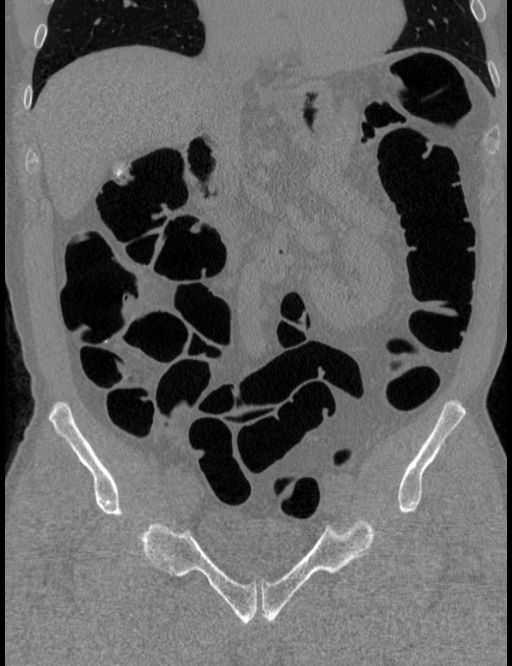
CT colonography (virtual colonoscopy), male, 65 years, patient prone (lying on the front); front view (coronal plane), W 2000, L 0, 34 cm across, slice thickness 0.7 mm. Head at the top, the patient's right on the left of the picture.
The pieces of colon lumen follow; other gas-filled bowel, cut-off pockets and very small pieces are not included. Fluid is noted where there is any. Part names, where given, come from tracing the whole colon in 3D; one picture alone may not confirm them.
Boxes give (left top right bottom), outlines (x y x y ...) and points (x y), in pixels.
Colon lumen: 9 pieces.
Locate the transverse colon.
On the patient's right, outline (161 149 176 151 182 159 180 174 187 191 186 199 173 209 162 201 158 206 160 210 150 214 152 222 165 217 161 224 127 241 119 240 101 216 97 198 110 181 119 187 134 181 131 171 135 161), 3.2 cm wide; on the patient's right, outline (152 235 157 236 153 243 153 250 149 262 146 264 144 262 137 262 130 256 126 248 129 244 138 240 139 238), 1.4 cm wide; on the patient's right, (154 217 225 280), 2.9 cm wide.
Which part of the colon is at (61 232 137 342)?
Cecum-ascending junction, 3.8 cm wide.
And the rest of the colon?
Sigmoid colon, near the midline, outline (204 418 219 420 230 432 231 457 249 485 249 494 238 504 221 500 215 493 199 461 206 452 203 448 192 446 190 441 192 424), 2.2 cm wide.
Sigmoid colon, on the patient's left, (282 478 318 517), 1.8 cm wide.
Descending colon, on the patient's left, outline (398 129 410 129 425 138 426 150 420 155 424 160 434 146 450 149 459 178 450 186 460 185 467 213 462 219 470 223 474 232 473 245 465 248 473 253 474 260 469 316 465 329 458 332 459 345 450 351 425 345 410 327 410 318 418 311 446 317 457 317 459 313 446 306 449 302 445 299 420 300 413 293 407 258 417 246 408 245 406 229 401 224 402 213 382 182 377 156 383 138), 4.1 cm wide.
Sigmoid-descending junction, on the patient's left, (387 367 438 410), 2.2 cm wide.
Splenic flexure, on the patient's left, (391 53 470 123), 3.7 cm wide.